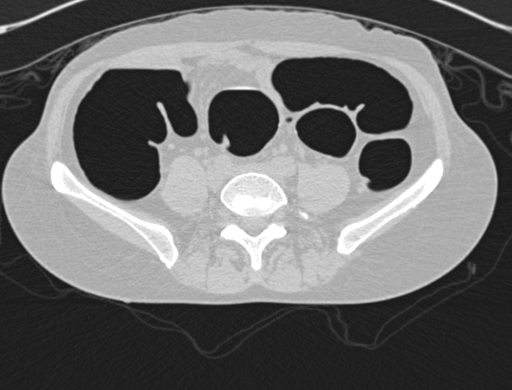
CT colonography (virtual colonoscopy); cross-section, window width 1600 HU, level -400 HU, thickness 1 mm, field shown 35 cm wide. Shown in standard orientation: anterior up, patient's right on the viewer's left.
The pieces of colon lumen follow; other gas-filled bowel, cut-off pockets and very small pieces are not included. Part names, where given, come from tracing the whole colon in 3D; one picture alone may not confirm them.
Pixels: a box is [left, top, right, bottom], an outline [x, y, x, y, ...], a point [x, y].
The fluid lies against the front wall of the bowel, so the patient is prone (lying on the front).
Height: about 2 cm below the top of the iliac crests. 5 separate pieces of colon lumen.
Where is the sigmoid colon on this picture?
Near the midline, [209, 86, 278, 155], 3.8 cm wide, a little fluid, tagged (280 HU), up to 3 mm deep, fluid at [231, 86, 252, 90]; on the patient's left, [296, 109, 355, 156], 3.0 cm wide, gas only.
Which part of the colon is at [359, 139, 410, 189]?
Junction of the sigmoid and descending colon, 3.2 cm wide, no fluid.
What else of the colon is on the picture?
Ascending colon near the cecum, on the patient's right, [74, 59, 196, 199], 5.2 cm wide, about 5% fluid, untagged (40 HU), fluid at [112, 59, 188, 81].
Transverse colon, on the patient's left, outline [313, 58, 358, 60, 385, 71, 407, 92, 411, 102, 407, 123, 402, 128, 366, 132, 357, 122, 357, 115, 365, 106, 363, 102, 350, 109, 346, 104, 316, 100, 299, 110, 289, 109, 273, 84, 273, 72, 283, 61], 3.2 cm wide, no fluid.
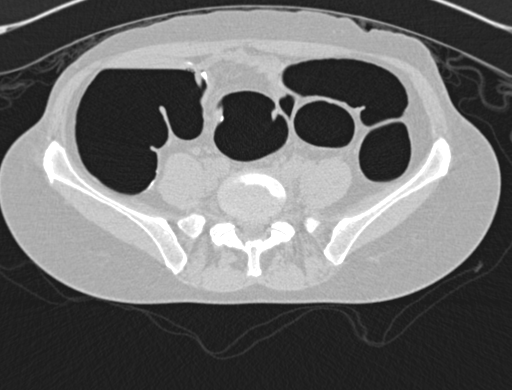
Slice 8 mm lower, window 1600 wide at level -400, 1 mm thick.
5 separate pieces of colon lumen.
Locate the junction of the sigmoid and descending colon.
On the patient's left, [359, 123, 409, 180], 3.3 cm wide, gas only.
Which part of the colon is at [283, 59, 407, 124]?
Transverse colon, 3.0 cm wide, no fluid.
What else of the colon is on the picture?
Ascending colon near the cecum, on the patient's right, [76, 60, 211, 193], 5.6 cm wide, fluid fills about 10%, untagged (40 HU), fluid at outline [146, 60, 186, 60, 191, 63, 197, 73, 205, 69, 208, 70, 211, 75, 208, 80, 203, 80, 199, 86, 195, 81, 194, 73, 183, 69, 104, 68, 105, 66, 115, 62, 136, 62].
Sigmoid colon, near the midline, [214, 92, 287, 160], 3.7 cm wide, no fluid.
Sigmoid colon, on the patient's left, [294, 101, 353, 146], 3.0 cm wide, filled with gas.
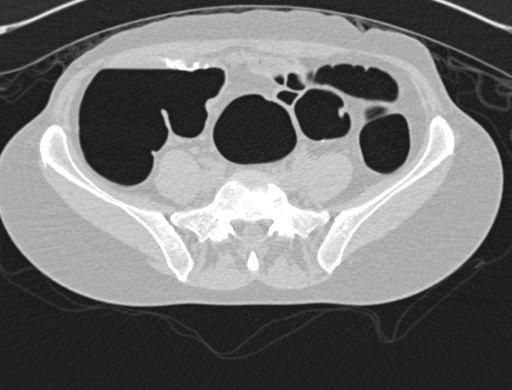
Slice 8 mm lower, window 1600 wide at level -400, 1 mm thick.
The open lumen of the colon shows in 5 places.
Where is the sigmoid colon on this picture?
Near the midline, [214, 95, 295, 163], 4.5 cm wide, no fluid; on the patient's left, [295, 90, 349, 139], 2.8 cm wide, gas only.
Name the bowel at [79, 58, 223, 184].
Ascending colon near the cecum, 5.6 cm wide, 10% of it is fluid, up to 10 mm deep, fluid at [104, 58, 223, 71].
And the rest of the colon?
Transverse colon, on the patient's left, [315, 64, 397, 100], 2.0 cm wide, gas-filled, no fluid.
Junction of the sigmoid and descending colon, on the patient's left, [360, 114, 408, 172], 3.2 cm wide, filled with gas.